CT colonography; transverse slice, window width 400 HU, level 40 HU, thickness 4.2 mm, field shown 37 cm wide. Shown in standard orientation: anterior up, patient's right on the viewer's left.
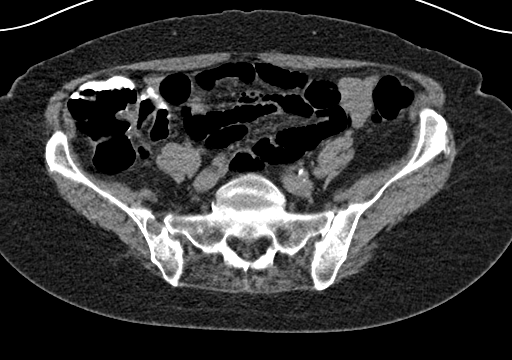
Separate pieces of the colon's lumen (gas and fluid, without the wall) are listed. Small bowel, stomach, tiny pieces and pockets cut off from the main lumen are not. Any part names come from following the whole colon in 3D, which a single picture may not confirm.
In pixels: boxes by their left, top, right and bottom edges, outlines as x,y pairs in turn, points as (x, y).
Patient prone (lying on the front): fluid settles along the front wall.
Level: about 4 cm below the iliac crests. Colon lumen: 3 pieces.
| Part | Side | Place | Width | Content |
| --- | --- | --- | --- | --- |
| cecum | on the patient's right | outline (115,77,129,80,134,87,134,101,127,100,123,107,117,108,113,113,115,121,128,126,123,131,110,131,93,136,83,128,90,121,90,117,78,119,69,106,70,97,77,93,83,97,84,102,93,105,98,100,99,92,86,93,80,89,82,85,89,82,103,83) | 2.2 cm | 25% of it is fluid, tagged (690 HU), up to 12 mm deep, fluid at (l=80, t=77, r=134, b=92) and (l=70, t=93, r=83, b=100) |
| upper cecum or lowest ascending colon | on the patient's right | (l=94, t=139, r=133, b=170) | 2.0 cm | gas only |
| sigmoid colon | on the patient's left | outline (385,77,394,78,400,88,409,92,409,99,407,103,405,101,398,107,396,113,392,117,387,117,382,114,374,96,379,83) | 2.0 cm | no fluid |